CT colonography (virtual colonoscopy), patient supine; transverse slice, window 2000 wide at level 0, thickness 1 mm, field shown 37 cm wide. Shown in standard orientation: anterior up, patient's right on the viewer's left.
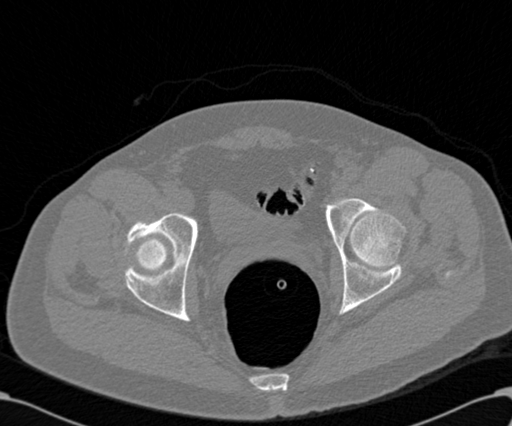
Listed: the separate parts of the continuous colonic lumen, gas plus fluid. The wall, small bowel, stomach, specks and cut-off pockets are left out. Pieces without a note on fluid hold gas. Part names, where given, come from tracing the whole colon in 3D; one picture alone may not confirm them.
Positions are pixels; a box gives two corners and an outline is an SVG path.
Height: about 14 cm below the top of the iliac crests. Colon lumen: 2 pieces.
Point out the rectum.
Near the midline, x1=225 y1=261 x2=319 y2=367, 6.6 cm wide.
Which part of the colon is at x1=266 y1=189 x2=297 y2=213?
Sigmoid colon, 1.2 cm wide.